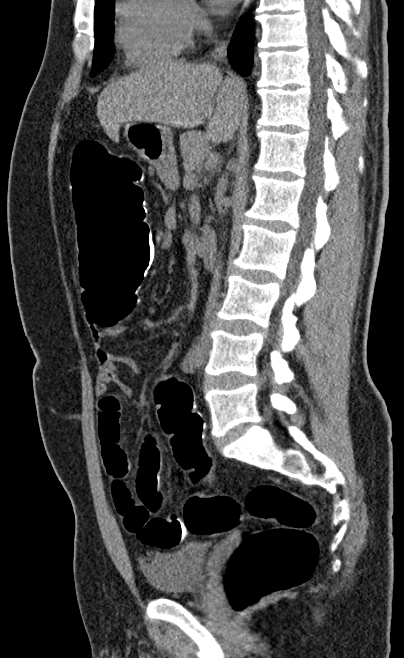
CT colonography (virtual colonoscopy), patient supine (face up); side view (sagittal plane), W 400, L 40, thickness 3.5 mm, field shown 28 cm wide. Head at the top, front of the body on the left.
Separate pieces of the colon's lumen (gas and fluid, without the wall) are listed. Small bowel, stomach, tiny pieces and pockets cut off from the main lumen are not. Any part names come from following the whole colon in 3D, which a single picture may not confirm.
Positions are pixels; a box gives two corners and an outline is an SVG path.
The plane lies in the midline. Colon lumen: 5 pieces.
1. Transverse colon: x1=71 y1=142 x2=153 y2=323; 4.8 cm wide; under 5% fluid, tagged bright, near 930 HU, up to 5 mm deep, fluid at x1=147 y1=236 x2=153 y2=258.
2. Sigmoid colon: outline M172 380L188 387L191 393L189 412L197 415L201 421L199 443L208 464L197 477L195 473L199 468L196 465L184 467L178 462L171 441L176 434L173 430H166L160 418L159 411L163 404L156 400L158 387Z; 2.1 cm wide; filled with gas.
3. Sigmoid colon: x1=185 y1=497 x2=237 y2=532; 2.3 cm wide; no fluid.
4. Rectum: x1=227 y1=530 x2=317 y2=607; 4.0 cm wide; gas only.
5. Upper rectum or lowest sigmoid colon: outline M261 487L278 489L307 505L313 515L311 521L307 525H293L281 521L277 515L253 514L248 507L249 497L253 491Z; 2.0 cm wide; no fluid.